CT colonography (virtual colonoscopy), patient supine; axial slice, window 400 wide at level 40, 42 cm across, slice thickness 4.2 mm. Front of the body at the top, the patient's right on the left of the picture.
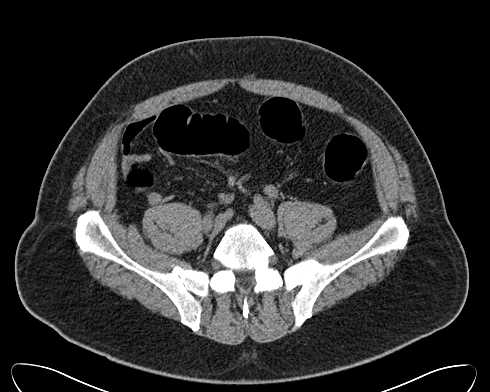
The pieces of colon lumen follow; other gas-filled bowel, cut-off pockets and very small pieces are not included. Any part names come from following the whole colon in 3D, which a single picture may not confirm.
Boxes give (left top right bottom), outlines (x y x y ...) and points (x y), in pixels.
The slice lies about 4 cm below the top of the iliac crests. Colon lumen: 3 pieces.
Sigmoid colon, on the patient's right, at (155 106 244 152): 2.8 cm wide, filled with gas. Sigmoid colon, on the patient's left, at (261 98 300 140): 2.4 cm wide, gas-filled, no fluid. Junction of the sigmoid and descending colon, on the patient's left, at (326 135 362 179): 3.0 cm wide, gas-filled, no fluid.